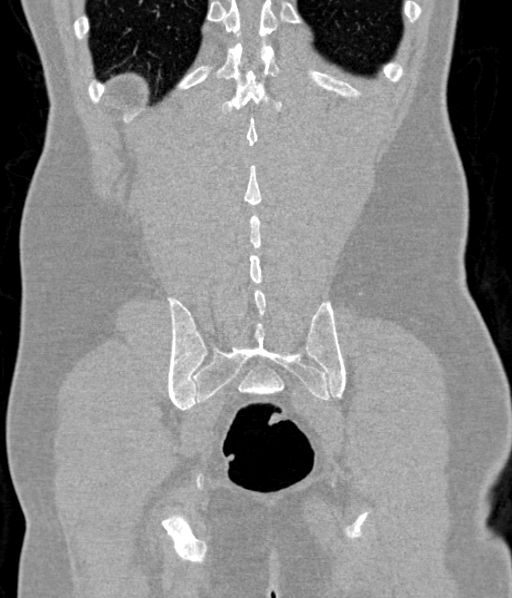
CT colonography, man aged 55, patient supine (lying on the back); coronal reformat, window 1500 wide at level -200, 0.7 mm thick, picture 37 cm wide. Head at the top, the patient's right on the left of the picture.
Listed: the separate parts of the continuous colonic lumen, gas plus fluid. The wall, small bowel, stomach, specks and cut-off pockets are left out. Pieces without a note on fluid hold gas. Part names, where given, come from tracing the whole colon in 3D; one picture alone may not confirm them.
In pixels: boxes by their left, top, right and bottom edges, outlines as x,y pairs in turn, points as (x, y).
Colon lumen: one piece.
1. Rectum, near the midline: (l=223, t=404, r=313, b=491); 4.6 cm wide.